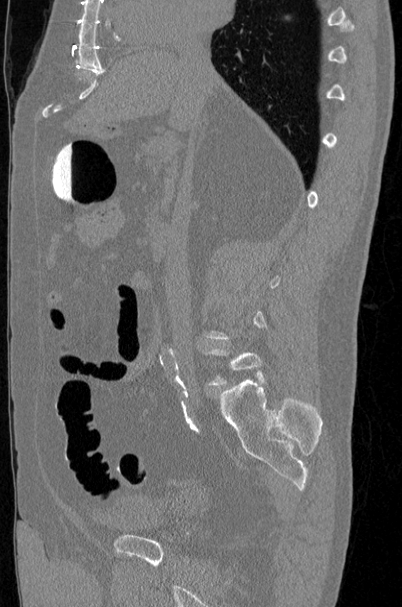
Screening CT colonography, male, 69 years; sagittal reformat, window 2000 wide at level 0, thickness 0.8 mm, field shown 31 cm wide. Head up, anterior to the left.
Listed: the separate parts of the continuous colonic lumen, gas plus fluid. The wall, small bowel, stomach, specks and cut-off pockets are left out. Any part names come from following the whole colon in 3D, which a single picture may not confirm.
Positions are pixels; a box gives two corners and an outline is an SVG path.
Patient prone: fluid settles along the anterior wall.
The plane lies 3 cm right of the midline. Colon lumen: 3 pieces.
1. Transverse colon: x1=52 y1=141 x2=115 y2=202; 4.5 cm wide; fluid fills about 30%, contrast-tagged, about 1020 HU, up to 18 mm deep, fluid at x1=52 y1=144 x2=75 y2=202.
2. Sigmoid colon: outline M71 381H80L88 386L90 406L82 414L92 416L85 423L87 430H96L99 434L95 449L85 454L88 458L100 454V462L107 464L104 473L109 480L114 479L118 483L104 494H92L87 490L70 466L71 460L67 455L69 435L65 420L59 414L58 403L63 386Z; 2.3 cm wide; gas-filled; some tagged residue lies along the wall.
3. Sigmoid colon: outline M126 455H133L137 459L136 478H141V476L144 474L142 479L136 483H132L122 474L120 463L121 459Z; 1.3 cm wide; gas only.